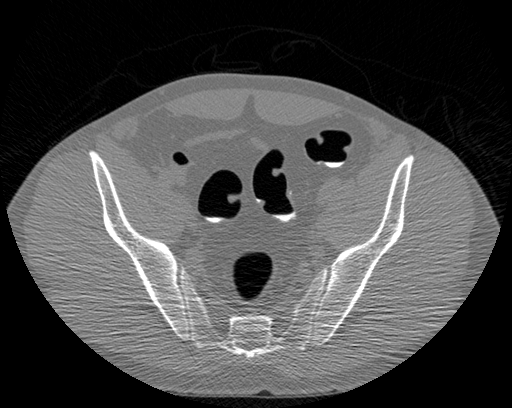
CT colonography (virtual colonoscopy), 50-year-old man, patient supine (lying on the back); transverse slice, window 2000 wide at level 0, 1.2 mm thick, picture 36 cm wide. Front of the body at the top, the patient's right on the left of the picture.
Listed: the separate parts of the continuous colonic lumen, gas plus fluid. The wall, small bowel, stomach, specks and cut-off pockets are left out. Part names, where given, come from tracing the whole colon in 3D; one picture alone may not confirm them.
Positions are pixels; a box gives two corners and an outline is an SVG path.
Level: about 9 cm below the top of the iliac crests. Colon lumen: 4 pieces.
| Part | Side | Place | Width | Content |
| --- | --- | --- | --- | --- |
| sigmoid colon | on the patient's right | x1=199 y1=170 x2=241 y2=217 | 1.9 cm | gas, with bright residue at its wall |
| rectum near the sigmoid colon | near the midline | x1=234 y1=253 x2=271 y2=297 | 2.4 cm | filled with gas |
| sigmoid colon | near the midline | outline M273 150L278 151L282 159L280 166L272 167L270 173L274 177L281 173L284 176V195L291 207V212L294 214L287 220L279 219L267 211L264 208L266 201L257 197L254 191L255 169L260 161Z | 1.8 cm | 10% of it is fluid, tagged bright, near 960 HU, up to 7 mm deep, fluid at x1=273 y1=211 x2=294 y2=220 |
| sigmoid colon | on the patient's left | x1=305 y1=131 x2=350 y2=166 | 1.7 cm | fluid fills about 10%, contrast-tagged, about 1490 HU, up to 4 mm deep, fluid at x1=320 y1=161 x2=342 y2=166 |
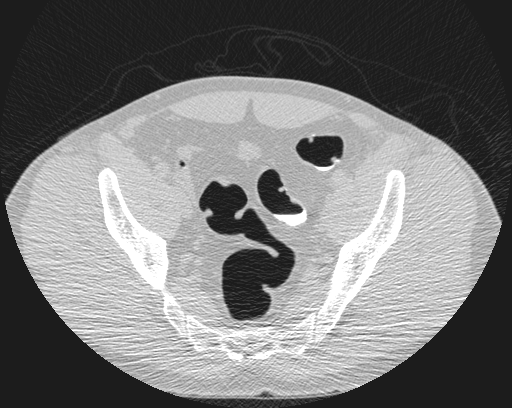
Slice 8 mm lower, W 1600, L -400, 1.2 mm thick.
3 separate pieces of colon lumen.
| Part | Side | Place | Width | Content |
| --- | --- | --- | --- | --- |
| stretch from the rectum to the sigmoid colon | near the midline | outline M212 182L225 188L238 186L246 201L233 218L239 220L251 209L267 233L292 252L289 253L293 263L283 282L276 286L260 285L259 289L270 300L261 302L269 303L262 314L242 319L232 315L230 309L234 308L228 307L224 297V263L246 249L263 250L273 258L280 253L244 232L220 233L210 226L207 218L214 213L207 206L203 210L200 199Z | 2.9 cm | filled with gas |
| sigmoid colon | near the midline | outline M268 170L276 172L282 184L276 189L279 192L284 191L290 203L299 206L298 208L304 212L302 222L290 225L277 218L264 205L260 197L258 182L263 173Z | 1.6 cm | fluid fills about 25%, contrast-tagged, about 1190 HU, up to 11 mm deep, fluid at x1=274 y1=211 x2=304 y2=225 |
| sigmoid colon | on the patient's left | x1=296 y1=136 x2=342 y2=170 | 1.7 cm | about 5% fluid, contrast-tagged, about 760 HU, up to 4 mm deep, fluid at x1=315 y1=165 x2=332 y2=170 |
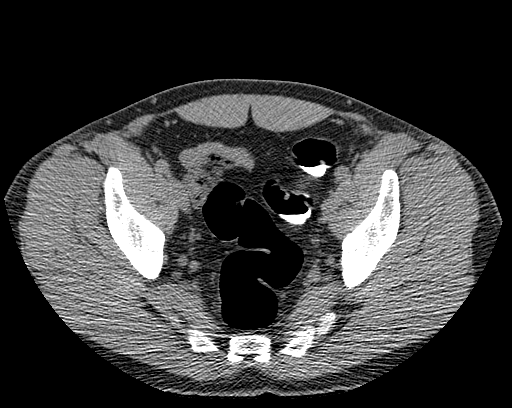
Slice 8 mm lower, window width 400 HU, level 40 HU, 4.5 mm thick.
The open lumen of the colon shows in 3 places.
| Part | Side | Place | Width | Content |
| --- | --- | --- | --- | --- |
| stretch from the rectum to the sigmoid colon | near the midline | outline M224 184L242 191V196L232 202L235 208L243 210L248 200L255 203L301 254L297 271L282 286L268 282L260 274L253 275L275 298L274 315L263 325L238 327L224 315V262L236 253L269 256L273 252L266 246L242 244L238 234L221 238L210 228L203 208L215 189Z | 3.1 cm | gas, with bright residue at its wall |
| sigmoid colon | near the midline | outline M276 187L277 191L282 192L280 196L282 201L287 202L291 199L292 196H295L301 201L304 208L307 209L309 213L302 220V222H292L284 218L268 201L265 192L268 189H273Z | 1.5 cm | fluid fills about 30%, contrast-tagged, about 1070 HU, up to 10 mm deep, fluid at x1=280 y1=210 x2=309 y2=223 |
| sigmoid colon | on the patient's left | x1=294 y1=140 x2=333 y2=174 | 2.1 cm | about 25% fluid, contrast-tagged, about 1700 HU, up to 12 mm deep, fluid at x1=301 y1=158 x2=325 y2=174 |